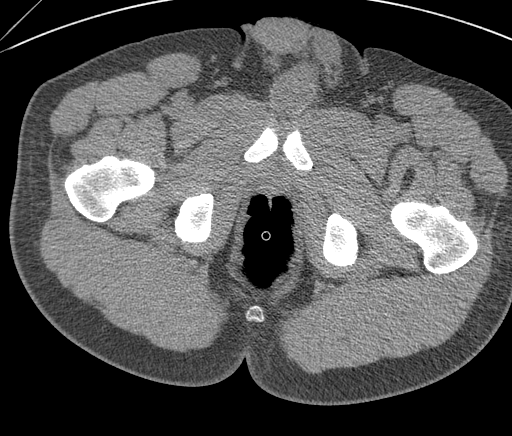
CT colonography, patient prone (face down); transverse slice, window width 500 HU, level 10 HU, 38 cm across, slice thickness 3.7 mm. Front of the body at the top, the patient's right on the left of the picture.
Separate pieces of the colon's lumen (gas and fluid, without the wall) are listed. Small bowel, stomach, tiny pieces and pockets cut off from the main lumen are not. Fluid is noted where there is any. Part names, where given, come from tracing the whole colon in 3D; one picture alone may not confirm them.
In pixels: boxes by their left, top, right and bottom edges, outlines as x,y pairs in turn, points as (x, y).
The slice lies about 18 cm below the iliac crests. The open lumen of the colon shows in one place.
Rectum, near the midline, at (l=245, t=196, r=291, b=285): 3.1 cm wide.